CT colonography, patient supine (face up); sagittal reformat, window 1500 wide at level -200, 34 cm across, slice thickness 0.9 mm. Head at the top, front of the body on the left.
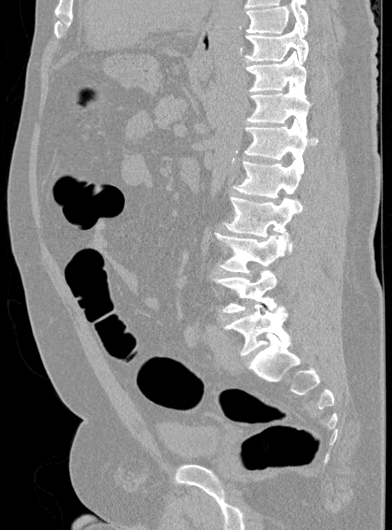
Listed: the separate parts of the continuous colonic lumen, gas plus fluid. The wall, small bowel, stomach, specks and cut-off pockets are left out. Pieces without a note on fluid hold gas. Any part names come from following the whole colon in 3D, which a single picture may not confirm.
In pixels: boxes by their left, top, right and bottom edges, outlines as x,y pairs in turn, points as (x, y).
The plane lies 2 cm left of the midline. The open lumen of the colon shows in 7 places.
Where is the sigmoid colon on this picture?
Outline (87,249,97,251,102,258,101,268,106,275,108,296,112,304,110,310,93,321,87,319,86,308,81,307,78,302,82,296,74,295,65,276,65,269,76,253), 3.2 cm wide; outline (113,314,125,326,122,333,130,334,135,342,133,348,123,358,112,355,106,349,95,326,97,322,100,322), 2.0 cm wide; sigmoid colon near the rectum, (l=137, t=357, r=202, b=408), 3.9 cm wide.
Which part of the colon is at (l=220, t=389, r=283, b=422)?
Rectum near the sigmoid colon, 2.6 cm wide.
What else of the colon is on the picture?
Transverse colon, outline (64,177,85,182,84,188,92,184,93,196,100,193,105,185,115,187,123,197,121,210,113,216,100,216,85,229,81,224,69,221,64,214,64,206,56,201,53,190,56,182), 2.9 cm wide.
Transverse colon near the splenic flexure, (l=80, t=92, r=90, b=104), 0.6 cm wide.
Rectum, (l=241, t=426, r=318, b=469), 3.4 cm wide.